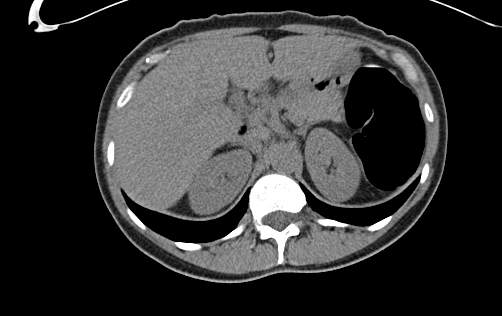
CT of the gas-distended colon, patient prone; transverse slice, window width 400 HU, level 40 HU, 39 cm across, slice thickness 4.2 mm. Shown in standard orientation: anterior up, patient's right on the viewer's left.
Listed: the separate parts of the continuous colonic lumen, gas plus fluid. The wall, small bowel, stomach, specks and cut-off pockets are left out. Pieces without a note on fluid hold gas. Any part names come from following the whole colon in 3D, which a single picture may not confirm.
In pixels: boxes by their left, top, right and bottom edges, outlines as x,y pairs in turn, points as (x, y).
Height: about 15 cm above the top of the iliac crests. The open lumen of the colon shows in one place.
1. Splenic flexure, on the patient's left: (l=346, t=69, r=423, b=188); 4.4 cm wide.
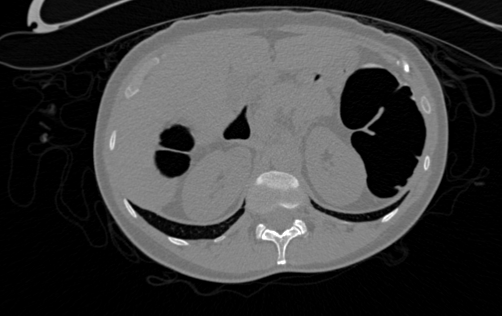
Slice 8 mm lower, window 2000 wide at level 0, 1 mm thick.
Colon lumen: 3 pieces.
1. Hepatic flexure, on the patient's right: (l=156, t=151, r=189, b=176); 1.9 cm wide.
2. Hepatic flexure, on the patient's right: (l=160, t=126, r=193, b=150); 1.7 cm wide.
3. Splenic flexure, on the patient's left: (l=341, t=69, r=425, b=197); 4.0 cm wide; gas-filled; some tagged residue lies along the wall.
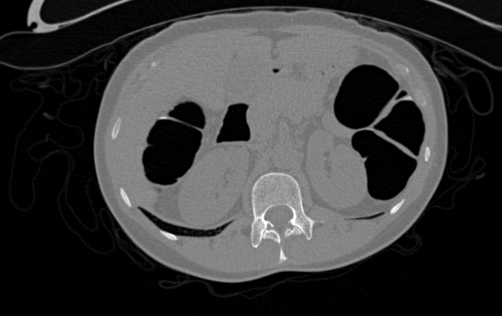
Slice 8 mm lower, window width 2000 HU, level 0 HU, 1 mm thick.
Colon lumen: 5 pieces.
1. Hepatic flexure, on the patient's right: (l=143, t=120, r=201, b=184); 3.6 cm wide.
2. Hepatic flexure, on the patient's right: outline (186,102,194,103,201,109,204,121,202,127,185,122,169,114,176,106); 1.6 cm wide.
3. Transverse colon near the splenic flexure, on the patient's left: (l=334, t=65, r=398, b=128); 3.7 cm wide.
4. Descending colon running into the splenic flexure, on the patient's left: outline (364,130,371,131,415,160,415,167,404,186,392,197,376,198,368,190,365,166,367,156,362,156,352,144,354,134); 3.4 cm wide.
5. Splenic flexure, on the patient's left: outline (401,101,413,102,421,114,424,130,417,154,384,131,374,127); 2.8 cm wide.